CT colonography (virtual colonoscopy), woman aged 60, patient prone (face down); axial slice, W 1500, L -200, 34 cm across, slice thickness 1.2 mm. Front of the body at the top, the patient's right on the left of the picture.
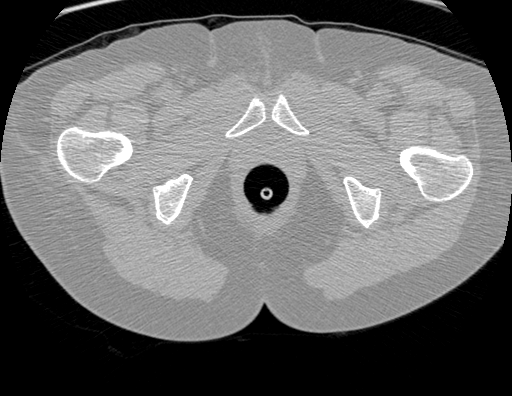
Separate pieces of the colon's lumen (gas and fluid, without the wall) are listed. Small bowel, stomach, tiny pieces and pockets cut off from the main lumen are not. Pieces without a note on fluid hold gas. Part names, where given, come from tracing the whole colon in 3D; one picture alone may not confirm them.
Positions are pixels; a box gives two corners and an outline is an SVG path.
Level: about 16 cm below the iliac crests. Colon lumen: one piece.
1. Rectum, near the midline: x1=244 y1=165 x2=288 y2=211; 2.8 cm wide.